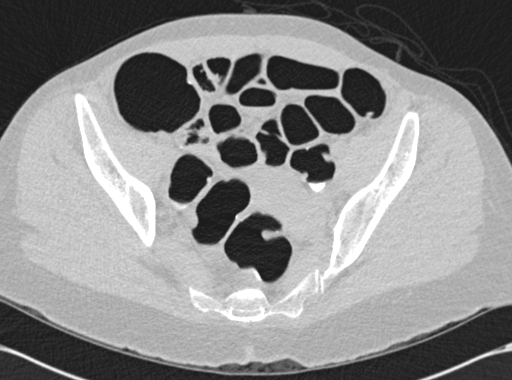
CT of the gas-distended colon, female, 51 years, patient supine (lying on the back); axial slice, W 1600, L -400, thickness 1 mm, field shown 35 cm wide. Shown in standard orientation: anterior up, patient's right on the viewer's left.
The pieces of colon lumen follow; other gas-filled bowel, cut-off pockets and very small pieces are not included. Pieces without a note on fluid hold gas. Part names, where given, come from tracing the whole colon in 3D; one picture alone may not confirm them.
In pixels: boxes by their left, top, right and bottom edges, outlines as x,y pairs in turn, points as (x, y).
The slice lies about 10 cm below the top of the iliac crests. 6 separate pieces of colon lumen.
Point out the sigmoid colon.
On the patient's right, (l=169, t=155, r=211, b=201), 2.3 cm wide; near the midline, outline (231,180,237,180,247,187,249,194,247,204,234,215,228,228,216,242,198,241,193,230,199,222,197,214,199,203,217,183,221,181,227,183), 2.6 cm wide; near the midline, outline (256,214,271,217,280,225,274,229,263,228,260,235,264,241,284,238,290,246,286,266,273,280,264,280,253,265,240,266,225,251,225,243,234,229), 2.5 cm wide, gas-filled; some tagged residue lies along the wall; on the patient's left, (l=291, t=145, r=334, b=180), 1.5 cm wide; on the patient's left, (l=342, t=68, r=384, b=117), 2.4 cm wide.
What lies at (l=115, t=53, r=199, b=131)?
Cecum, 4.8 cm wide.